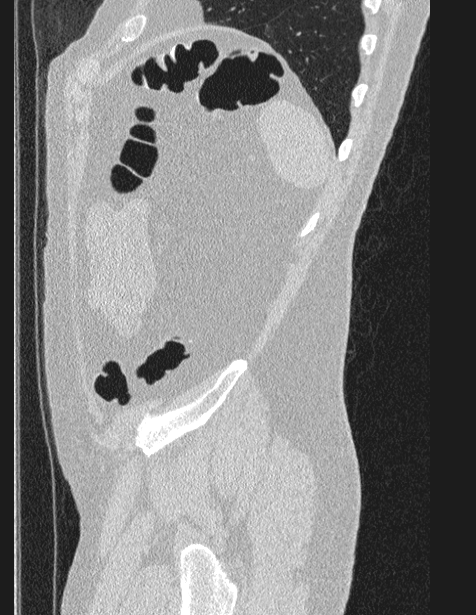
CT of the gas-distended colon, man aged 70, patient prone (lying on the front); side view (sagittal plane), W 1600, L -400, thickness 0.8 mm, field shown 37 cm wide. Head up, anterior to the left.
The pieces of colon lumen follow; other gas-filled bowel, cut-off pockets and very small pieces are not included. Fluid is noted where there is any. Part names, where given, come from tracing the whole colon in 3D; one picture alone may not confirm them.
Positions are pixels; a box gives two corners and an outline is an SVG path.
The plane lies 12 cm left of the midline. The open lumen of the colon shows in 9 places.
1. Junction of the sigmoid and descending colon: outline M110 361L117 364L125 379L127 390L125 393L129 395V398L123 404L120 403L119 399L115 396L107 400L96 391L95 383L98 377L100 376L105 378L109 375L103 368Z; 1.7 cm wide.
2. Transverse colon: outline M116 165L124 167L132 175L141 180L140 183L131 190L120 191L116 189L113 186L111 177L113 174L112 170Z; 1.6 cm wide.
3. Transverse colon: x1=120 y1=140 x2=157 y2=176; 2.2 cm wide.
4. Transverse colon: outline M138 125H144L146 127H149L153 131L152 133L154 140L152 142L141 139L130 132L134 126Z; 1.1 cm wide.
5. Left colic (splenic) flexure: x1=132 y1=68 x2=142 y2=84; 0.7 cm wide.
6. Transverse colon: x1=136 y1=107 x2=153 y2=121; 1.0 cm wide.
7. Descending colon near the sigmoid colon: outline M168 342H175L182 345L184 350L182 354L185 356L188 355L182 358L179 362L178 361L173 368H166L163 375L150 384L144 377L138 376L137 370L147 361L150 355L163 349Z; 1.6 cm wide.
8. Left colic (splenic) flexure: outline M203 40L213 43L217 55L206 67L201 59L197 63L196 77L183 81L181 90L174 91L165 82L158 89L149 86L143 71L147 60L152 58L163 72H167L165 57L167 55L175 64L178 45L189 51L195 42Z; 1.8 cm wide; gas, with bright residue at its wall.
9. Descending colon: x1=196 y1=53 x2=282 y2=110; 3.2 cm wide; a trace of fluid.